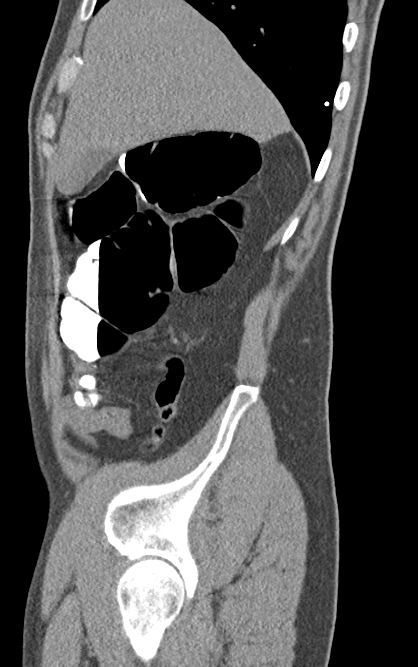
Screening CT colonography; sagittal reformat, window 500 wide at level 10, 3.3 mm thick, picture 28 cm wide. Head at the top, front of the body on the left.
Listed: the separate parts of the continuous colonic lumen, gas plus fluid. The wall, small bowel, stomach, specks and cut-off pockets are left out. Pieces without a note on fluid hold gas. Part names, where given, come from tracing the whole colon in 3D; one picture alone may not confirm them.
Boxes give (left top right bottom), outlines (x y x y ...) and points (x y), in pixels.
Patient prone (lying on the front): fluid settles along the anterior wall.
The plane lies 9 cm right of the midline. Colon lumen: 5 pieces.
Ascending colon near the cecum at outline (138 214 148 227 154 225 150 215 159 217 164 227 171 286 164 288 156 283 145 292 150 301 164 296 165 305 150 325 133 331 99 312 99 321 124 338 104 353 79 355 67 345 62 329 64 303 79 302 68 286 70 277 93 243 108 239 114 249 122 251 124 248 113 234 125 228 132 231 134 227 130 224): 4.4 cm wide, 35% of it is fluid, tagged bright, near 960 HU, up to 26 mm deep, fluid at (62 241 101 355). Transverse colon at outline (115 173 130 183 134 210 123 223 94 240 84 241 75 230 71 211 100 190): 2.6 cm wide, a trace of fluid. Hepatic flexure at (126 132 259 210): 3.9 cm wide, gas-filled; some tagged residue lies along the wall. Ascending colon at (174 217 235 289): 3.7 cm wide. Ascending colon near the hepatic flexure at (218 207 236 223): 0.8 cm wide.